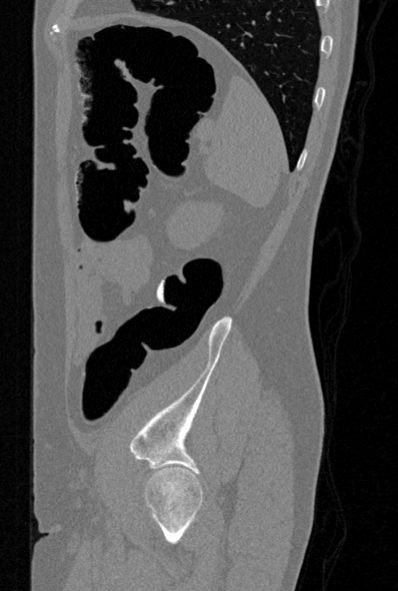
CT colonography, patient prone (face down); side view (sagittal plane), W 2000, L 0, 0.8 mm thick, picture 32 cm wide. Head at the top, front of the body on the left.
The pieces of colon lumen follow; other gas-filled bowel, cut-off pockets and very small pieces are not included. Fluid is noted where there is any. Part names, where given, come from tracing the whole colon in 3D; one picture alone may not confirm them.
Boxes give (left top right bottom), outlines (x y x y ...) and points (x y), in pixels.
The plane lies 10 cm left of the midline. 2 separate pieces of colon lumen.
1. Stretch from the descending colon to the transverse colon: outline (118 25 187 39 210 65 215 86 211 104 195 112 198 119 184 140 183 171 170 175 154 163 145 130 153 96 164 86 156 86 154 77 135 78 124 60 113 60 136 93 136 122 121 127 131 133 121 142 133 147 131 157 140 158 148 172 146 184 137 186 138 198 122 200 123 210 134 214 132 222 113 239 99 241 80 228 74 180 84 178 84 162 86 168 91 161 97 171 117 168 97 157 104 144 90 145 84 136 89 118 75 51 83 39 94 41 96 33); 4.0 cm wide; a trace of fluid.
2. Stretch from the sigmoid colon to the descending colon: outline (198 259 219 265 222 286 216 299 180 343 151 348 142 340 145 355 137 367 129 369 126 385 106 411 88 418 83 409 83 391 91 354 140 311 159 306 174 311 177 306 161 300 158 288 172 276 184 285 184 267); 3.5 cm wide; a little fluid, tagged (990 HU), up to 6 mm deep, fluid at (157 282 164 300).